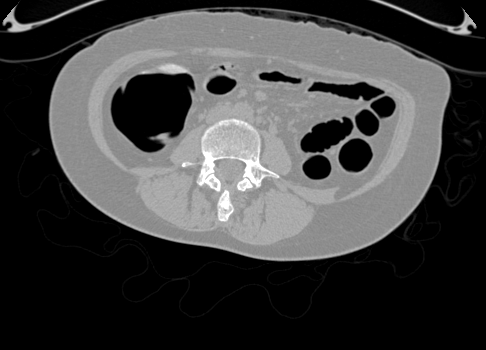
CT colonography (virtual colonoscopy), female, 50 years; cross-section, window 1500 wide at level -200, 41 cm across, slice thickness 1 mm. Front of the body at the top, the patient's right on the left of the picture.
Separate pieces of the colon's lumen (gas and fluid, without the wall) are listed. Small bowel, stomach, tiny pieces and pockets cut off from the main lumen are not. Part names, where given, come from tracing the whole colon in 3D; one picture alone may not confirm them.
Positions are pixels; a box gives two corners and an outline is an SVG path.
The fluid lies against the anterior wall of the bowel, so the patient is prone.
Level: about 2 cm above the iliac crests. The open lumen of the colon shows in 2 places.
| Part | Side | Place | Width | Content |
| --- | --- | --- | --- | --- |
| colonic loop | on the patient's right | x1=111 y1=65 x2=193 y2=151 | 5.1 cm | fluid fills about 5%, contrast-tagged, about 230 HU, up to 9 mm deep, fluid at x1=149 y1=65 x2=187 y2=75 |
| colonic loop | on the patient's left | x1=339 y1=139 x2=371 y2=171 | 2.5 cm | gas-filled, no fluid |